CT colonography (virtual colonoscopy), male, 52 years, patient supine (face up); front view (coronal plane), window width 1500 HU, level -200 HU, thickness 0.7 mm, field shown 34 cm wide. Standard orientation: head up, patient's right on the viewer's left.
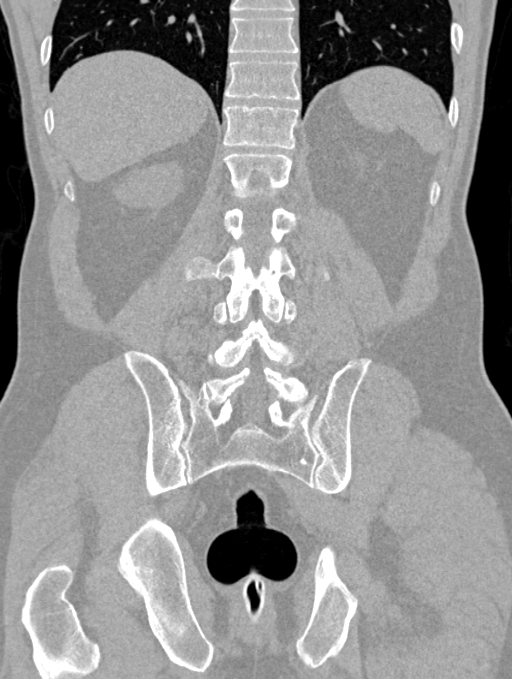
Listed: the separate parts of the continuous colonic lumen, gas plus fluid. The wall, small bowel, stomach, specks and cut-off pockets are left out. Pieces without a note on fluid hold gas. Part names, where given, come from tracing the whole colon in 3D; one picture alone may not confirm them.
Positions are pixels; a box gives two corners and an outline is an SVG path.
Colon lumen: one piece.
1. Rectum, near the midline: outline M251 490L262 504L263 527L280 532L292 543L295 565L289 575L281 579L264 576L253 566L236 581L225 583L209 570V549L217 537L244 524H238L237 502Z; 3.0 cm wide; gas-filled; some tagged residue lies along the wall.